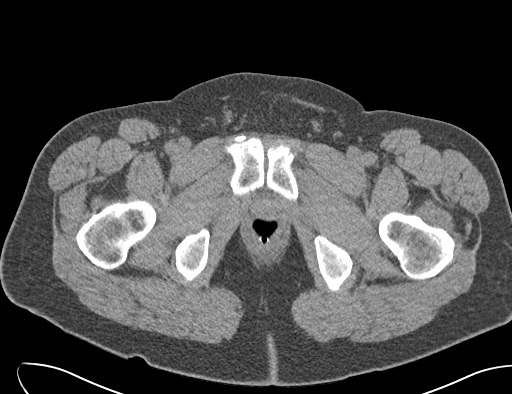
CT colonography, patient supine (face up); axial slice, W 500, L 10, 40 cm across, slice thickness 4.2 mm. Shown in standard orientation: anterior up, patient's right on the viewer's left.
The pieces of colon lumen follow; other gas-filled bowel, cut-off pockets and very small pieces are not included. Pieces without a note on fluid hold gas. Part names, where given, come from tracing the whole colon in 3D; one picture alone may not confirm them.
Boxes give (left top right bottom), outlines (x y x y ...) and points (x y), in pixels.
Height: about 18 cm below the iliac crests. One piece of colon lumen.
1. Rectum, near the midline: (255 222 274 234); 0.6 cm wide.